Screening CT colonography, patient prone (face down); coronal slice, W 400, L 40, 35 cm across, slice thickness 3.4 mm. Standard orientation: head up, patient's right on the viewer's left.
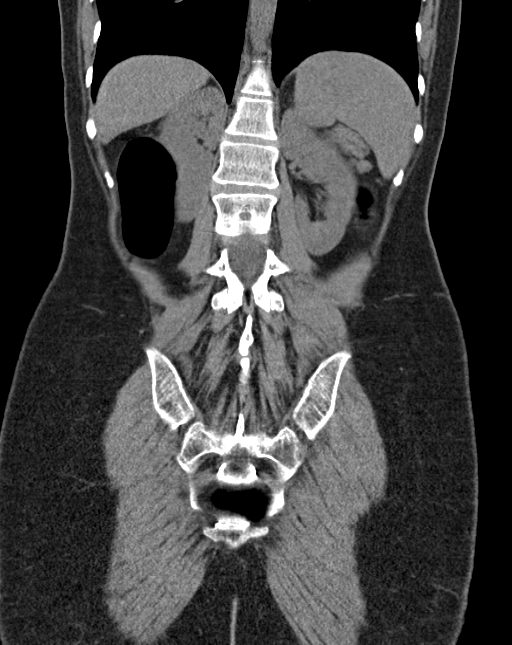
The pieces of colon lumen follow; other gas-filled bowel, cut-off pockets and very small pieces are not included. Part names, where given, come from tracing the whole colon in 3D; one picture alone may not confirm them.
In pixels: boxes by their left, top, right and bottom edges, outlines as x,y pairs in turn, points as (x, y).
The open lumen of the colon shows in one place.
1. Right colic (hepatic) flexure running into the ascending colon, on the patient's right: (l=119, t=140, r=172, b=253); 3.6 cm wide; gas only.